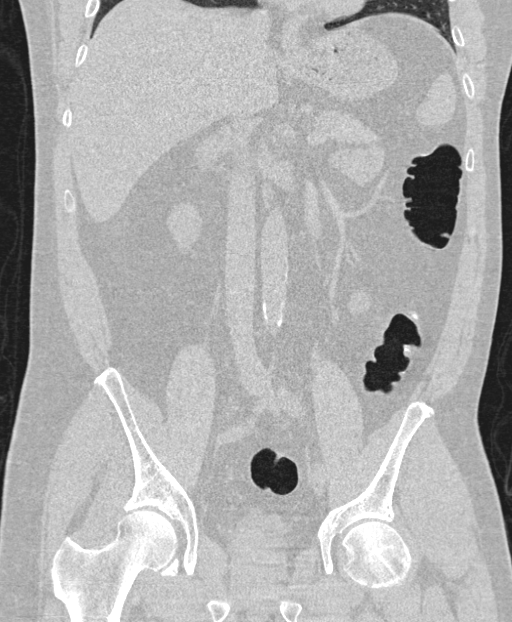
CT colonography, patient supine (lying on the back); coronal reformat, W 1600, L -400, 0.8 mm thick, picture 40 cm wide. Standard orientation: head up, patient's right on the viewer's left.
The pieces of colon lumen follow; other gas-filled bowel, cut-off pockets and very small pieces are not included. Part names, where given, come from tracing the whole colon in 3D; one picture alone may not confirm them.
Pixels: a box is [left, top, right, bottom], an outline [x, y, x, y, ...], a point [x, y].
Colon lumen: 3 pieces.
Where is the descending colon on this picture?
Descending colon near the sigmoid colon, on the patient's left, outline [405, 314, 416, 316, 414, 319, 407, 319, 414, 325, 419, 343, 401, 345, 402, 355, 408, 361, 405, 368, 397, 372, 398, 379, 389, 382, 390, 389, 386, 391, 380, 387, 369, 389, 364, 381, 367, 373, 366, 364, 370, 361, 376, 362, 375, 350, 385, 343, 385, 332, 393, 318, 396, 315], 2.1 cm wide, a little fluid, fluid at [405, 314, 416, 319]; on the patient's left, [403, 146, 461, 247], 3.6 cm wide, no fluid.
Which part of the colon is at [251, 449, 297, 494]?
Sigmoid colon, 2.3 cm wide, gas only.